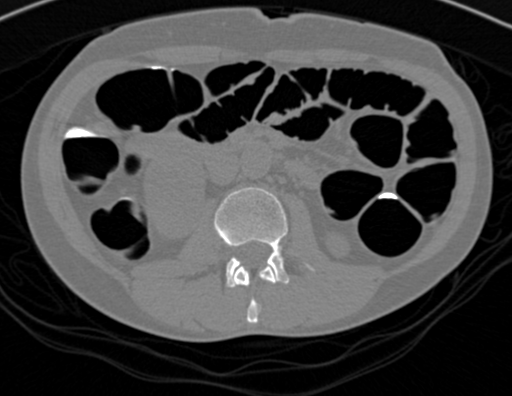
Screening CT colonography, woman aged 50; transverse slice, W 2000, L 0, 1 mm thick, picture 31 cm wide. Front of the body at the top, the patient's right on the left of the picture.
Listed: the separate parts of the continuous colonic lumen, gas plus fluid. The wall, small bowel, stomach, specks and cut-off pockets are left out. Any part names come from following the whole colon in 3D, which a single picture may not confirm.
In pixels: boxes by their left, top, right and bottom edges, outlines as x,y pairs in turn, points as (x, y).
Position: prone (face down), as the fluid layers on the front side.
Level: about 7 cm above the top of the iliac crests. Colon lumen: 4 pieces.
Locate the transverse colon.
On the patient's right, (l=63, t=128, r=117, b=178), 2.6 cm wide, fluid fills about 15%, tagged bright, near 1500 HU, up to 8 mm deep, fluid at (l=64, t=128, r=100, b=140); on the patient's right, (l=96, t=66, r=202, b=131), 3.3 cm wide, gas only.
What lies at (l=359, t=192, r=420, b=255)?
Descending colon, 3.2 cm wide, 5% of it is fluid, tagged (1880 HU), up to 5 mm deep, fluid at (l=378, t=192, r=397, b=200).
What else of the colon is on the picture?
Ascending colon near the right colic (hepatic) flexure, on the patient's right, outline (121,201,128,202,128,212,146,230,144,236,148,241,147,249,138,257,131,255,143,240,142,238,127,247,113,248,101,241,92,227,91,220,95,212,101,209,109,213), 2.3 cm wide, gas-filled, no fluid.